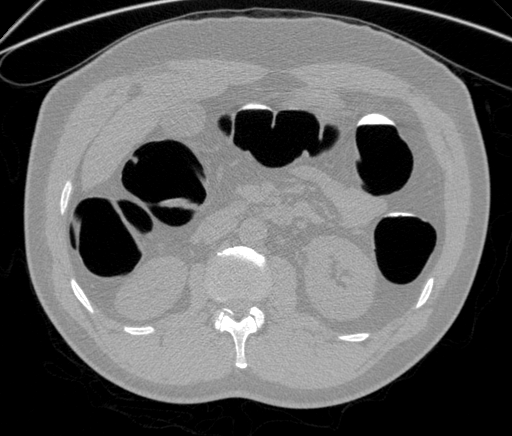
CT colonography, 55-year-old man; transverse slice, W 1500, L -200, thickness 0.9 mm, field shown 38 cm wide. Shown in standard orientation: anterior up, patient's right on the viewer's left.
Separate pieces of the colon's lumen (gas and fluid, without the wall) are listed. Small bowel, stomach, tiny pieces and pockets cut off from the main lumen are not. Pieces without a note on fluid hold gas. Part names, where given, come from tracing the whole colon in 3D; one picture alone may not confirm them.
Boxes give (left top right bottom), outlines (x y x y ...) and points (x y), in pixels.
Patient prone (face down): fluid settles along the front wall.
Height: about 10 cm above the top of the iliac crests. 8 separate pieces of colon lumen.
| Part | Side | Place | Width | Content |
| --- | --- | --- | --- | --- |
| ascending colon near the hepatic flexure | on the patient's right | (75 198 140 275) | 3.9 cm | gas |
| ascending colon | on the patient's right | outline (121 201 130 202 142 209 150 219 150 229 144 229 143 231 129 221 119 204 119 202) | 1.3 cm | gas |
| transverse colon | on the patient's right | (122 141 205 202) | 4.1 cm | gas |
| transverse colon near the hepatic flexure | on the patient's right | (151 206 190 225) | 1.3 cm | gas |
| transverse colon | near the midline | (220 118 230 132) | 0.7 cm | gas |
| transverse colon | on the patient's left | outline (251 103 267 107 272 116 272 129 281 111 299 111 314 117 320 143 326 127 335 131 335 137 331 144 315 154 304 148 283 165 265 165 249 149 234 142 236 117 243 106) | 3.0 cm | 5% of it is fluid, tagged (510 HU), up to 7 mm deep, fluid at (242 103 267 111) |
| transverse colon | on the patient's left | (356 114 412 194) | 3.7 cm | fluid fills about 10%, tagged bright, near 800 HU, up to 10 mm deep, fluid at (359 114 392 126) |
| descending colon | on the patient's left | (375 212 435 283) | 4.1 cm | fluid fills about 5%, contrast-tagged, about 430 HU, up to 4 mm deep, fluid at (387 212 411 217) |